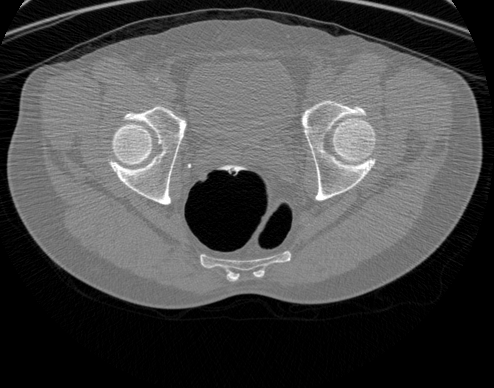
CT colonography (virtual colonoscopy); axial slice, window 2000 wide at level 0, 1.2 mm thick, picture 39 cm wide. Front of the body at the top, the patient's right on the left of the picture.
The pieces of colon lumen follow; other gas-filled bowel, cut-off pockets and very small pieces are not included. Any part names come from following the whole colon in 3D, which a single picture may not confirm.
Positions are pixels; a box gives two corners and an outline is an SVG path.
Position: prone, as the fluid layers on the anterior side.
The slice lies about 13 cm below the top of the iliac crests. Colon lumen: 2 pieces.
| Part | Side | Place | Width | Content |
| --- | --- | --- | --- | --- |
| colonic loop | near the midline | x1=185 y1=166 x2=266 y2=251 | 5.6 cm | under 5% fluid, contrast-tagged, about 620 HU, up to 6 mm deep, fluid at x1=218 y1=166 x2=249 y2=173 |
| colonic loop | near the midline | outline M281 205H286L290 211L291 220L289 229L280 243L270 248L263 247L259 243V237L271 216Z | 1.7 cm | filled with gas |